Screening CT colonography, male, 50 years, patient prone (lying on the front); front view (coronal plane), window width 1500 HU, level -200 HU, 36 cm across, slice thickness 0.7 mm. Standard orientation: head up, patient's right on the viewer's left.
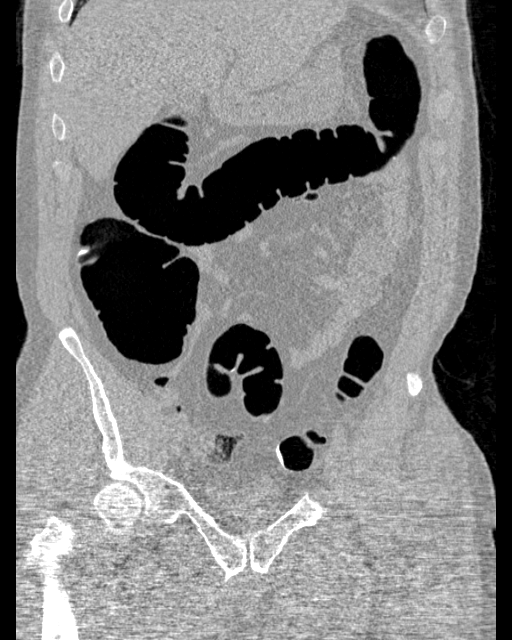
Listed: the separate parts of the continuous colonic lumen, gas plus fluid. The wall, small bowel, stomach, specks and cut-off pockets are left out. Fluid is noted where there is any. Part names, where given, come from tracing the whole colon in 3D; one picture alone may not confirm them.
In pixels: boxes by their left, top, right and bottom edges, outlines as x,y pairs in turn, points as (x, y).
The open lumen of the colon shows in 8 places.
1. Cecum near the ascending colon, on the patient's right: (l=79, t=219, r=198, b=363); 6.1 cm wide; a trace of fluid.
2. Transverse colon near the left colic (splenic) flexure, across the midline: outline (385,35,398,41,412,63,419,99,410,135,379,168,364,175,349,172,335,183,326,176,315,188,306,180,306,190,293,196,277,187,279,198,271,207,258,202,255,218,223,239,200,244,150,232,120,207,114,194,118,165,154,124,187,137,185,160,167,161,184,171,175,189,178,201,189,186,202,199,204,179,265,138,291,139,305,129,318,140,325,129,337,138,341,125,357,125,384,153,383,137,394,133,378,129,370,117,375,98,367,88,364,57,367,43); 4.1 cm wide.
3. Sigmoid colon, on the patient's right: (l=207, t=367, r=229, b=395); 1.5 cm wide.
4. Sigmoid colon, near the midline: outline (239,324,264,333,269,340,264,348,273,348,279,359,281,378,275,378,273,382,279,384,281,391,275,409,270,412,253,414,247,410,244,401,247,394,243,380,263,371,262,365,238,372,244,358,241,352,236,355,230,369,218,362,210,363,215,342,230,327); 2.2 cm wide.
5. Sigmoid colon, on the patient's left: (l=280, t=437, r=312, b=469); 1.9 cm wide; gas-filled; some tagged residue lies along the wall.
6. Sigmoid colon, on the patient's left: (l=307, t=432, r=324, b=442); 0.5 cm wide.
7. Sigmoid colon, on the patient's left: (l=338, t=376, r=362, b=396); 1.0 cm wide.
8. Sigmoid colon near the descending colon, on the patient's left: (l=344, t=337, r=382, b=381); 2.3 cm wide.